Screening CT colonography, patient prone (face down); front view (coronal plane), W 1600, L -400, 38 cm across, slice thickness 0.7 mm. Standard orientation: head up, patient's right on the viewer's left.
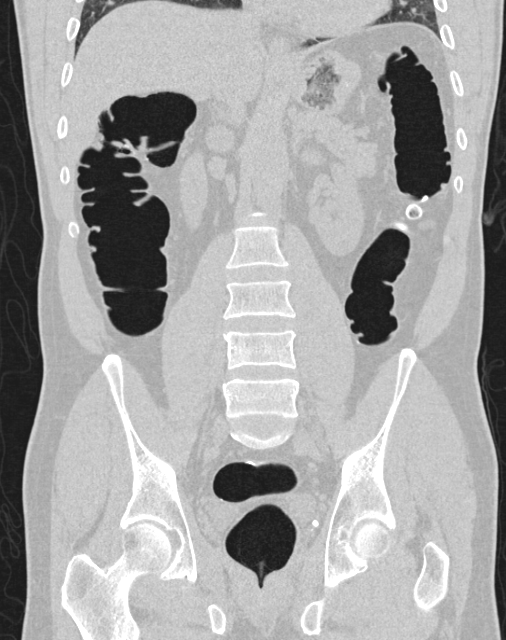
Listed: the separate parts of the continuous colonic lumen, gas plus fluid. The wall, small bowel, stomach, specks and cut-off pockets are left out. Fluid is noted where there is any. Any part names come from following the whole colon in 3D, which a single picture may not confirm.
Boxes give (left top right bottom), outlines (x y x y ...) and points (x y), in pixels.
Colon lumen: 6 pieces.
1. Stretch from the hepatic flexure to the cecum-ascending junction, on the patient's right: outline (167 92 195 106 180 141 149 147 149 137 140 135 135 146 126 137 108 142 116 149 114 157 132 157 139 164 138 171 121 172 146 183 129 190 145 193 132 204 140 207 156 197 168 213 158 248 165 283 155 289 166 294 161 320 144 333 129 334 109 316 104 292 125 290 103 285 97 273 92 255 97 248 89 236 101 226 89 226 82 212 95 204 82 199 95 187 81 188 78 169 91 166 81 162 85 151 104 148 101 117 106 113 114 121 115 101); 4.7 cm wide.
2. Transverse colon near the hepatic flexure, on the patient's right: outline (176 143 178 143 176 154 173 162 169 165 157 165 150 161 149 157 147 156 148 154 152 154 153 152 158 152 172 147); 1.2 cm wide.
3. Sigmoid colon near the rectum, near the midline: (214 463 295 501); 2.8 cm wide.
4. Rectum, near the midline: outline (263 505 277 507 291 521 294 541 284 565 264 574 260 586 257 573 228 553 226 540 231 530 248 513); 4.4 cm wide.
5. Descending colon, on the patient's left: outline (387 229 396 229 408 238 403 267 392 281 381 281 391 287 393 301 388 314 394 317 396 327 383 341 367 344 359 339 364 336 361 331 352 330 355 321 347 316 345 306 353 292 352 280 358 263); 3.0 cm wide.
6. Descending colon running into the splenic flexure, on the patient's left: outline (404 46 417 59 414 65 422 65 431 75 442 117 442 150 449 154 445 162 450 167 447 181 442 181 439 189 426 198 400 189 391 84 385 80 382 91 378 82 384 77 391 56 397 55 393 60 397 61 408 55 402 51); 3.7 cm wide; almost all gas.